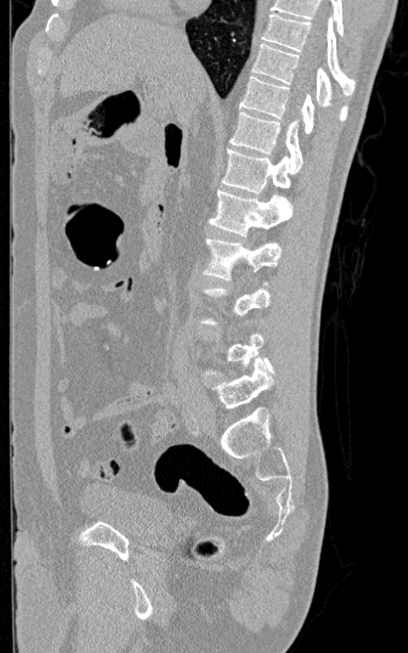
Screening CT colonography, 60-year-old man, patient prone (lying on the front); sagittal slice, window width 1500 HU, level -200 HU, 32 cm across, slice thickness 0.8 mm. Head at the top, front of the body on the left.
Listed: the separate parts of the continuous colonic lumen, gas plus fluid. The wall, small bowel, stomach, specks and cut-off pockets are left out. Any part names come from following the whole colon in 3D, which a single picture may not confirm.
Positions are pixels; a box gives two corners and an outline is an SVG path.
The plane lies 2 cm right of the midline. Colon lumen: 3 pieces.
Transverse colon at x1=66 y1=204 x2=123 y2=267: 3.7 cm wide, filled with gas. Rectum near the sigmoid colon at outline M175 445L193 446L237 480L248 502L246 510L238 515L216 511L183 478L178 479L173 491L163 489L155 475L157 462L163 453Z: 2.8 cm wide, no fluid. Rectum at x1=199 y1=543 x2=214 y2=554: 0.7 cm wide, gas only.